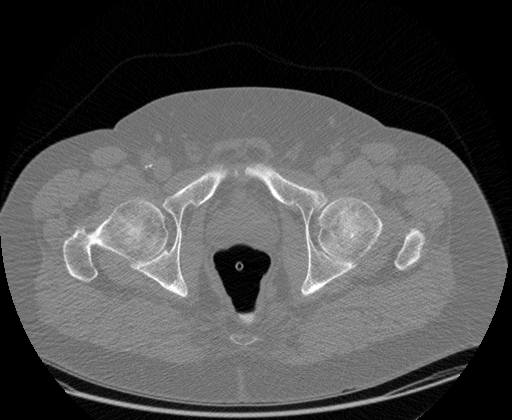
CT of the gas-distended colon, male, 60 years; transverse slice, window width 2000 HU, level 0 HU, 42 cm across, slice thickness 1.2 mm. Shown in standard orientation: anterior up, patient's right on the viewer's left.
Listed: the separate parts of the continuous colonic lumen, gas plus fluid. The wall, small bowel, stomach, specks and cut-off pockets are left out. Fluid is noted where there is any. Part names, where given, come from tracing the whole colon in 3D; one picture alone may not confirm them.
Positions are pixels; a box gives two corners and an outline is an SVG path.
The fluid lies against the posterior wall of the bowel, so the patient is supine (face up).
The slice lies about 16 cm below the iliac crests. The open lumen of the colon shows in one place.
Rectum, near the midline, at outline M236 246L263 252L269 258L268 267L258 282V291L252 307L255 316L250 322H245L238 316L232 297L228 294L214 261L216 253L228 251Z: 3.6 cm wide, fluid fills about 5%, contrast-tagged, about 310 HU, up to 11 mm deep, fluid at x1=238 y1=309 x2=255 y2=322.
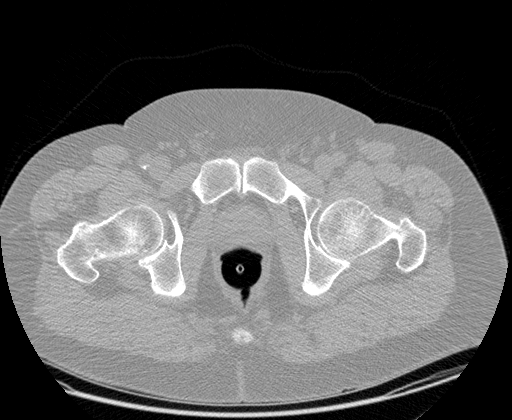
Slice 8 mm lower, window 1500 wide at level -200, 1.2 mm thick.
The open lumen of the colon shows in one place.
Rectum, near the midline, at outline M238 250H247L251 254L253 253L261 257L259 258V276L255 282L248 286V293L245 298H243L244 296L242 294L243 288L228 283L222 273V256Z: 3.0 cm wide.